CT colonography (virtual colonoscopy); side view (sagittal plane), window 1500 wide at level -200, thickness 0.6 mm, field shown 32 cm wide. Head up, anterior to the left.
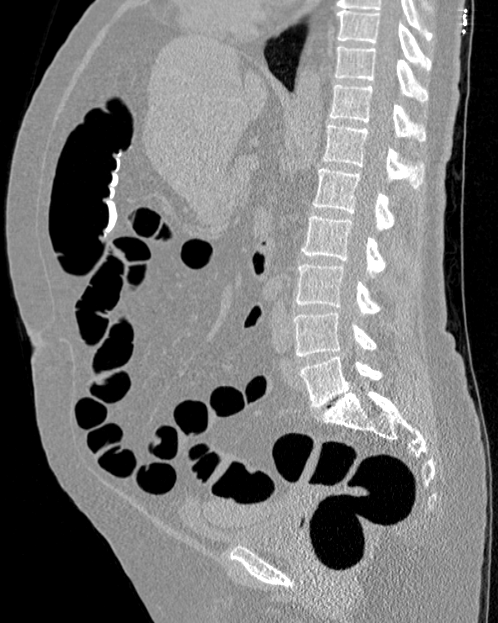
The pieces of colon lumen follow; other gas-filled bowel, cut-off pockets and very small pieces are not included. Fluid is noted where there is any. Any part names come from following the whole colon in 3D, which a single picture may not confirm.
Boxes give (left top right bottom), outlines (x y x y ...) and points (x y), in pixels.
Patient supine: fluid settles along the posterior wall.
The plane lies in the midline. 6 separate pieces of colon lumen.
| Part | Place | Width | Content |
| --- | --- | --- | --- |
| colon | outline (114 99 129 112 132 128 125 150 119 148 111 153 113 158 119 154 111 199 115 221 106 235 98 234 103 248 92 267 83 274 70 273 59 261 58 257 64 254 55 251 49 230 57 165 68 137 83 124 87 113 94 109 109 113 108 101) | 4.0 cm | about 5% fluid, contrast-tagged, about 1220 HU, fluid at (102 168 119 235) |
| colon | outline (198 444 205 445 207 448 207 451 204 453 205 454 214 453 216 454 218 459 213 470 205 480 203 480 202 478 198 478 198 472 196 470 193 470 193 466 198 462 201 456 200 455 196 458 190 457 190 450) | 1.1 cm | gas |
| colon | (212 463 273 502) | 1.9 cm | gas |
| colon | (273 433 312 481) | 2.2 cm | gas |
| colon | outline (330 442 346 445 353 449 355 457 352 459 352 463 348 466 342 478 333 484 323 484 320 481 319 483 309 483 319 462 323 448 322 445) | 2.0 cm | gas |
| colon | outline (379 455 401 461 411 472 414 499 410 510 389 525 373 522 356 512 363 538 362 555 344 569 331 568 315 552 310 521 327 497 368 496 367 488 348 482 363 460) | 3.3 cm | gas |